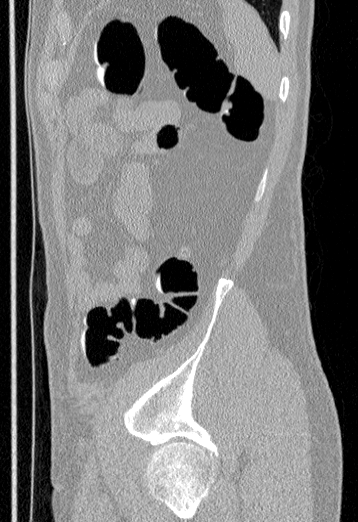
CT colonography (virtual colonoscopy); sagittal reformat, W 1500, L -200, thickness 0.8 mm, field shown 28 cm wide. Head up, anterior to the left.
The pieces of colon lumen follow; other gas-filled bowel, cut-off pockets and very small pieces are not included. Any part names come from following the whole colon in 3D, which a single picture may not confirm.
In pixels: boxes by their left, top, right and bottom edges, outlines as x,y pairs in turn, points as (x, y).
Position: prone, as the fluid layers on the anterior side.
The plane lies 11 cm left of the midline. The open lumen of the colon shows in 7 places.
| Part | Place | Width | Content |
| --- | --- | --- | --- |
| sigmoid colon | outline (122,299,126,300,132,313,131,330,128,332,124,322,118,320,115,327,122,332,122,337,117,338,107,334,105,338,118,343,118,346,113,354,106,355,107,359,93,365,84,354,81,345,82,333,90,327,87,321,88,314,94,308,102,307,110,317,111,309) | 2.1 cm | 5% of it is fluid, tagged bright, near 430 HU, up to 5 mm deep, fluid at (l=81, t=330, r=87, b=354) |
| transverse colon | (l=94, t=19, r=144, b=94) | 3.8 cm | fluid fills about 10%, tagged (600 HU), fluid at (l=94, t=43, r=106, b=85) |
| sigmoid-descending junction | outline (141,299,150,300,155,305,157,304,159,318,165,316,165,303,185,314,186,318,167,334,161,333,157,339,153,335,149,338,146,336,140,337,136,330,137,320,134,312,138,300) | 1.9 cm | filled with gas |
| descending colon running into the splenic flexure | outline (169,16,193,25,213,46,214,59,222,60,233,76,218,111,202,110,195,100,189,100,186,94,190,87,179,87,175,79,178,70,171,70,163,59,155,30) | 3.5 cm | almost all gas |
| sigmoid-descending junction | (l=157, t=258, r=197, b=292) | 2.4 cm | gas-filled; some tagged residue lies along the wall |
| sigmoid-descending junction | (l=173, t=296, r=196, b=310) | 0.9 cm | gas only |
| descending colon | (l=223, t=76, r=262, b=140) | 2.6 cm | no fluid |